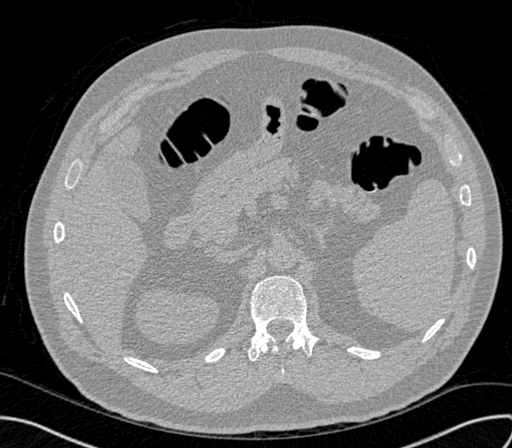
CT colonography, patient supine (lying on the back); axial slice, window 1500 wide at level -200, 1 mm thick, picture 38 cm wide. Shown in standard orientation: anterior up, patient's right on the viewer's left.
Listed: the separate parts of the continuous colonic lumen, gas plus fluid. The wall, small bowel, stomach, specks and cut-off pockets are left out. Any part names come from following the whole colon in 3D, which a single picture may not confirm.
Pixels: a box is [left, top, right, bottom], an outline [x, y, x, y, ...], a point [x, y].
The slice lies about 12 cm above the iliac crests. The open lumen of the colon shows in 5 places.
1. Right colic (hepatic) flexure, on the patient's right: outline [164, 141, 167, 142, 181, 161, 181, 163, 177, 166, 170, 165, 163, 153, 161, 144]; 0.8 cm wide; gas only.
2. Right colic (hepatic) flexure, on the patient's right: outline [204, 98, 226, 110, 228, 127, 224, 136, 215, 143, 203, 131, 201, 136, 210, 148, 202, 156, 193, 150, 196, 159, 188, 162, 167, 133, 182, 113, 193, 103]; 2.5 cm wide; gas only.
3. Transverse colon near the splenic flexure, near the midline: [297, 115, 317, 130]; 1.0 cm wide; filled with gas.
4. Transverse colon, on the patient's left: outline [311, 79, 315, 82, 326, 82, 332, 91, 339, 96, 340, 99, 342, 99, 344, 102, 343, 105, 339, 106, 327, 115, 322, 115, 323, 113, 320, 109, 303, 101, 308, 95, 307, 90, 303, 88, 303, 84, 307, 80]; 1.9 cm wide; filled with gas.
5. Descending colon running into the splenic flexure, on the patient's left: outline [375, 136, 382, 137, 383, 148, 390, 145, 388, 138, 396, 144, 413, 146, 420, 154, 420, 161, 415, 164, 409, 156, 406, 173, 394, 175, 382, 188, 372, 181, 373, 188, 367, 190, 353, 181, 352, 160, 355, 153, 356, 156, 360, 153, 361, 145, 365, 143, 367, 148, 371, 143, 370, 139]; 2.7 cm wide; gas-filled, no fluid.